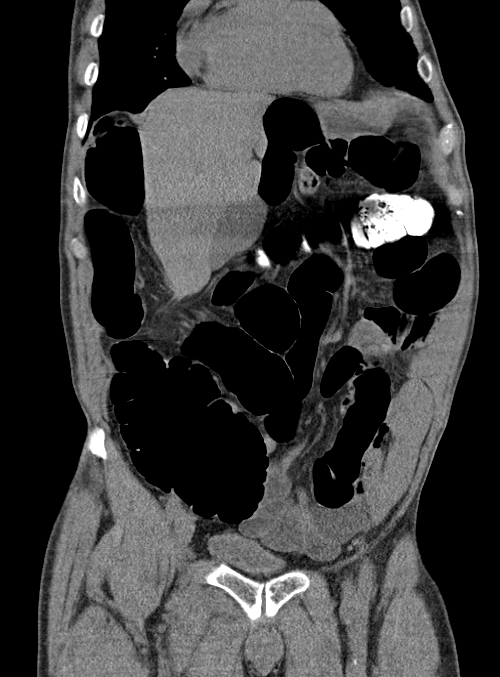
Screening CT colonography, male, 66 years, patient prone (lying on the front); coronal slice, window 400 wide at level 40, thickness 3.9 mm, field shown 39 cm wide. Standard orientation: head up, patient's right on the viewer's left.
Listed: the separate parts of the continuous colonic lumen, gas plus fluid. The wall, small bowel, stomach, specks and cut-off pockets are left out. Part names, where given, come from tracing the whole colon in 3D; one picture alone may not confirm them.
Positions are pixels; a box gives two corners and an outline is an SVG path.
7 separate pieces of colon lumen.
1. Colonic loop, on the patient's right: x1=86 y1=128 x2=142 y2=210; 4.3 cm wide; no fluid.
2. Colonic loop, on the patient's right: x1=87 y1=211 x2=141 y2=337; 3.3 cm wide; filled with gas.
3. Colonic loop, on the patient's right: outline M122 342L142 344L158 356L166 370L171 368L174 358L187 361L185 373H191L195 366L204 368L218 390V395L204 406L210 409L222 401L234 416L241 414L258 431L267 464L261 469V496L248 516L237 521L224 520L218 512L204 516L173 485L166 490L138 468L132 453H140L142 448H129L121 427L129 426L130 422H121L115 408L138 397L115 403L112 396L115 376L130 372L121 370L114 358L113 349Z; 7.5 cm wide; gas only.
4. Colonic loop, across the midline: outline M204 326L242 332L281 359L297 404L286 435L276 436L271 430L272 412L248 409L219 371L185 350L186 342Z; 4.4 cm wide; gas only.
5. Colonic loop, near the midline: x1=237 y1=288 x2=298 y2=350; 4.1 cm wide; gas only.
6. Colonic loop, on the patient's left: x1=268 y1=240 x2=281 y2=256; 1.0 cm wide; gas-filled, no fluid.
7. Colonic loop, on the patient's left: x1=352 y1=195 x2=431 y2=247; 3.6 cm wide; fluid-filled, almost no gas, contrast-tagged, about 760 HU.